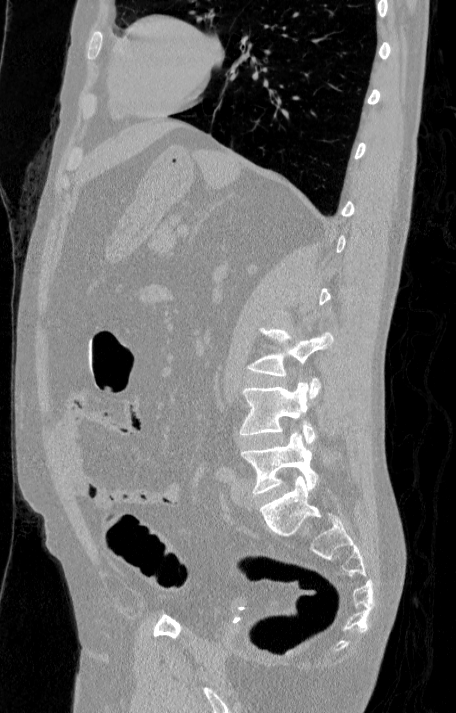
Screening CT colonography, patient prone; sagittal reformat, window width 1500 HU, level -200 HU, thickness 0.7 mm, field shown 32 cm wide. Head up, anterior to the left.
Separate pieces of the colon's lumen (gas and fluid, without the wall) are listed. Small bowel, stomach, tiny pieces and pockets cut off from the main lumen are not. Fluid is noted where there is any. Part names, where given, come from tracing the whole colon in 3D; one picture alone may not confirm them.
Positions are pixels; a box gives two corners and an outline is an SVG path.
The plane lies 4 cm left of the midline. The open lumen of the colon shows in 3 places.
1. Transverse colon: x1=89 y1=331 x2=133 y2=391; 2.9 cm wide; 10% of it is fluid, contrast-tagged, about 390 HU, up to 4 mm deep, fluid at x1=89 y1=339 x2=94 y2=375.
2. Sigmoid colon: outline M125 515L134 517L139 526L146 527L150 535L156 536L164 546V557L172 554L184 566L186 576L180 584L163 586L155 573H143L139 566L126 561L108 545L107 532Z; 2.5 cm wide.
3. Rectum near the sigmoid colon: outline M258 557L314 572L336 591L337 607L332 621L283 653L255 644L251 638L252 629L270 617H295L300 597L316 595L317 591L301 588L298 579L285 581L264 576L251 580L240 565L248 558Z; 2.5 cm wide.